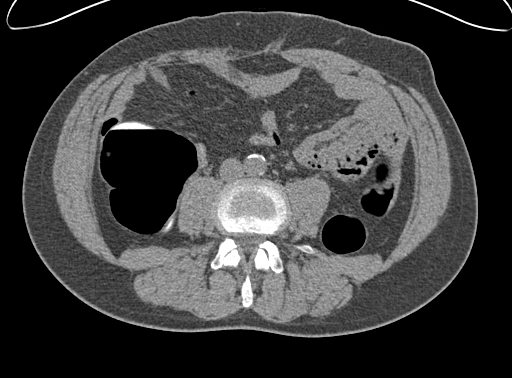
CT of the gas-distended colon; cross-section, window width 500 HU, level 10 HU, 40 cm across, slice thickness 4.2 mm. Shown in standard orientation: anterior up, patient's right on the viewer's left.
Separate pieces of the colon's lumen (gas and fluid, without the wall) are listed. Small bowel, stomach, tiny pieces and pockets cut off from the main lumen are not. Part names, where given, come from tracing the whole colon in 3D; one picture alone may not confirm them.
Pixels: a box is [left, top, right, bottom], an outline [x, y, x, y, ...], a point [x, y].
Position: prone (lying on the front), as the fluid layers on the front side.
The slice lies about 1 cm above the iliac crests. The open lumen of the colon shows in 2 places.
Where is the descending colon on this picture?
On the patient's left, [324, 216, 363, 252], 2.6 cm wide, gas-filled, no fluid.
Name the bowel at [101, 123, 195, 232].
Cecum, 5.8 cm wide, about 5% fluid, tagged bright, near 280 HU, up to 6 mm deep, fluid at [113, 123, 153, 130].